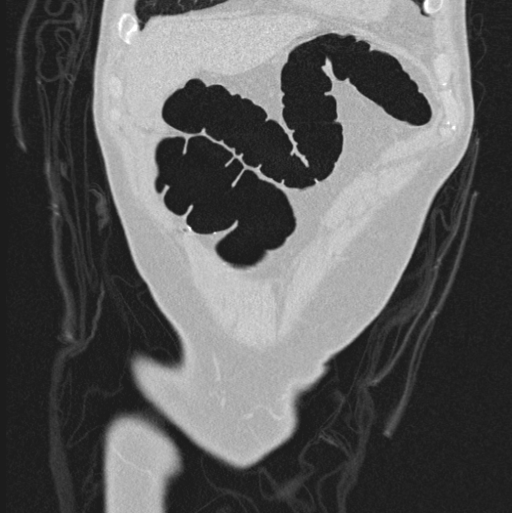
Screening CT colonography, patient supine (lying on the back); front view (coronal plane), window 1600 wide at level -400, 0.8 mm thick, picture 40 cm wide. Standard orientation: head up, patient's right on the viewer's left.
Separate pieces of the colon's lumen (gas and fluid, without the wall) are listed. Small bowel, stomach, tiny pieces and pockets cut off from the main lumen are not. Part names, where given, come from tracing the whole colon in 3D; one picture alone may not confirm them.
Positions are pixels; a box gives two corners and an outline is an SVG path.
The open lumen of the colon shows in 2 places.
1. Stretch from the ascending colon to the cecum, on the patient's right: outline M196 136L221 145L232 155L225 167L234 159L241 164L231 187L248 170L279 189L287 200L294 219L293 229L280 245L265 249L254 263L234 264L217 251V245L237 227V219L223 229L196 231L187 222L194 206L191 203L178 214L165 203L170 185L164 183L158 192L159 143L181 137V153L185 155L189 139Z; 4.3 cm wide; filled with gas.
2. Transverse colon near the hepatic flexure, across the midline: outline M328 34L352 36L368 44L369 52L395 58L425 98L429 119L413 124L389 114L349 77L339 79L326 55L320 69L331 85L323 94L335 100L341 151L324 178L314 177L303 187L267 176L261 163L247 164L242 152L203 126L187 132L164 119L165 102L190 80L219 85L259 106L264 121L275 122L287 135L289 155L308 168L283 116L282 70L298 46Z; 3.7 cm wide; gas-filled, no fluid.